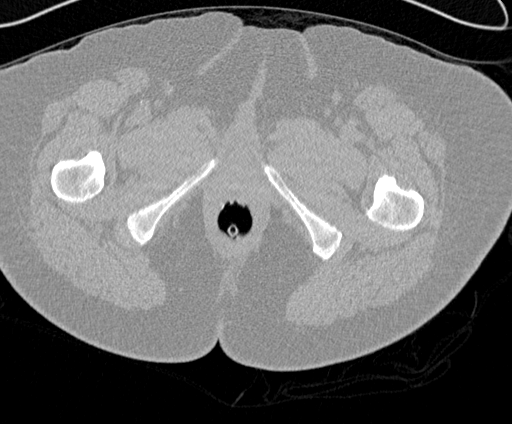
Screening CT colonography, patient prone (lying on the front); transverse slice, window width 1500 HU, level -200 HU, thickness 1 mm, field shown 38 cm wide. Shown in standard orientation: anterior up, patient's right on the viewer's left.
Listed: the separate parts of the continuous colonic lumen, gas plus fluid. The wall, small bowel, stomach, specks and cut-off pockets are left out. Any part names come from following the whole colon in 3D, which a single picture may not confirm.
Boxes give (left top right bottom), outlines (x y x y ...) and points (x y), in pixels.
Height: about 18 cm below the iliac crests. The open lumen of the colon shows in one place.
1. Rectum: (218 203 251 232); 1.4 cm wide; no fluid.